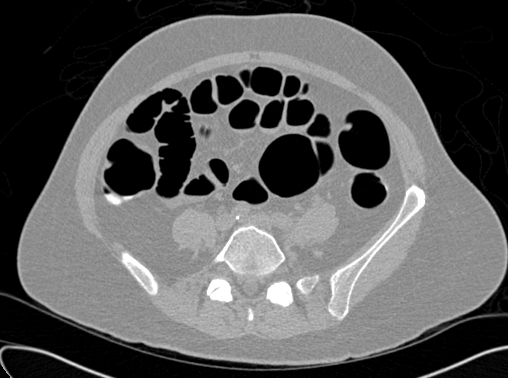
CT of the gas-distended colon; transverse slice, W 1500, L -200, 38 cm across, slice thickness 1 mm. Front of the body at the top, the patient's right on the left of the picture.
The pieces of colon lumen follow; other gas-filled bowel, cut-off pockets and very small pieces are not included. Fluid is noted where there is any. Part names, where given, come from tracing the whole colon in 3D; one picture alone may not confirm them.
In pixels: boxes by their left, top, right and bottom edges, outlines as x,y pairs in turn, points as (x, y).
The fluid lies against the back wall of the bowel, so the patient is supine (face up).
Level: about 2 cm below the top of the iliac crests. The open lumen of the colon shows in 7 places.
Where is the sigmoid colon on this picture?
On the patient's left, (l=259, t=134, r=332, b=196), 4.2 cm wide; on the patient's left, (l=339, t=111, r=389, b=168), 3.3 cm wide.
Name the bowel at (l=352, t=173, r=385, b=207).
Junction of the sigmoid and descending colon, 2.2 cm wide.
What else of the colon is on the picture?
Ascending colon, on the patient's right, (l=104, t=139, r=154, b=203), 3.1 cm wide, 10% of it is fluid, contrast-tagged, about 470 HU, up to 11 mm deep, fluid at (l=105, t=189, r=133, b=203).
Transverse colon, near the midline, (l=241, t=71, r=249, b=85), 0.6 cm wide.
Transverse colon, near the midline, (l=251, t=67, r=281, b=95), 2.0 cm wide.
Transverse colon, on the patient's left, (l=284, t=76, r=299, b=96), 1.1 cm wide.